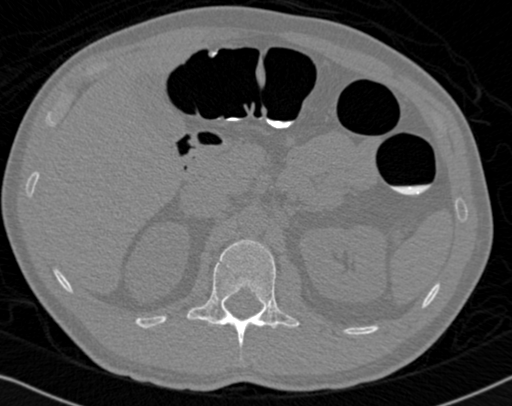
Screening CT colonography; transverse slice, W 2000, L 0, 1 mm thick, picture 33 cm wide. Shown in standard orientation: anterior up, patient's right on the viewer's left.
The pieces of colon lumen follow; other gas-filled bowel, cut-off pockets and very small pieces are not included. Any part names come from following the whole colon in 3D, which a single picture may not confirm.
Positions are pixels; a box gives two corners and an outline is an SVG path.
Patient supine: fluid settles along the back wall.
The slice lies about 12 cm above the top of the iliac crests. 3 separate pieces of colon lumen.
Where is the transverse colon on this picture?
Transverse colon running into the right colic (hepatic) flexure, across the midline, x1=168 y1=48 x2=315 y2=127, 3.7 cm wide, under 5% fluid, contrast-tagged, about 1300 HU, up to 7 mm deep, fluid at x1=266 y1=117 x2=292 y2=127; on the patient's left, x1=337 y1=80 x2=399 y2=134, 3.4 cm wide, gas only.
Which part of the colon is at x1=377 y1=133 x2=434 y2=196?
Descending colon near the left colic (splenic) flexure, 3.5 cm wide, fluid fills about 10%, tagged bright, near 710 HU, up to 10 mm deep, fluid at x1=390 y1=182 x2=430 y2=196.